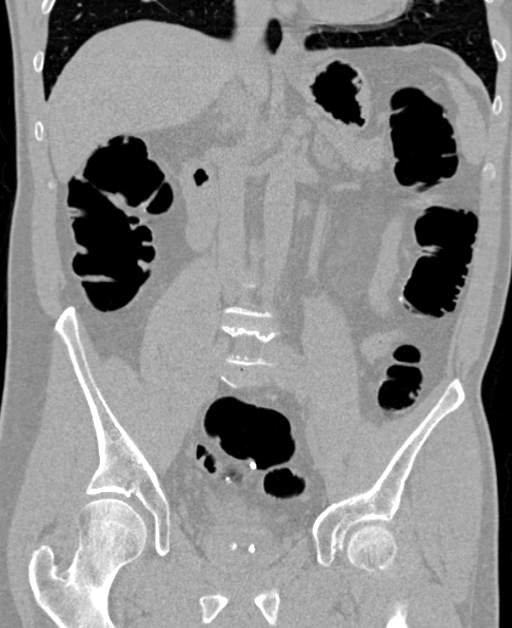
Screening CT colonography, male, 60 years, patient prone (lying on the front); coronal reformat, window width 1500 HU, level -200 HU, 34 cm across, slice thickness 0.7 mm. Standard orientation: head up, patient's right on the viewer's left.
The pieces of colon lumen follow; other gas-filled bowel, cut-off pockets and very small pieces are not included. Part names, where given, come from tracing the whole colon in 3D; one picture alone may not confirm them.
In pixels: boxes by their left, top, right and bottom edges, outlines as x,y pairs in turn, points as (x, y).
Colon lumen: 8 pieces.
Right colic (hepatic) flexure running into the upper cecum or lowest ascending colon, on the patient's right, at outline (118,136,122,137,122,145,129,142,129,137,139,138,146,158,157,166,163,178,136,205,129,204,119,191,97,189,127,217,136,217,136,223,128,224,131,231,140,226,149,230,151,240,140,243,154,251,149,261,136,260,148,275,132,297,116,309,101,310,93,304,82,283,116,281,111,276,80,275,74,270,75,256,85,255,89,250,77,242,73,224,76,217,86,213,69,205,69,182,88,182,84,175,88,160): 3.3 cm wide, gas only. Right colic (hepatic) flexure, on the patient's right, at outline (164,183,167,183,169,186,172,196,168,207,159,213,149,212,147,209,148,206,156,197,159,189): 1.0 cm wide, gas-filled, no fluid. Sigmoid colon near the rectum, near the midline, at (l=205, t=397, r=293, b=468): 3.4 cm wide, no fluid. Sigmoid colon, near the midline, at (l=264, t=469, r=303, b=496): 1.8 cm wide, gas-filled, no fluid. Sigmoid colon near the descending colon, on the patient's left, at (l=379, t=366, r=420, b=408): 1.8 cm wide, no fluid. Descending colon near the left colic (splenic) flexure, on the patient's left, at (l=390, t=89, r=457, b=186): 3.7 cm wide, gas only. Sigmoid-descending junction, on the patient's left, at (l=394, t=345, r=419, b=361): 1.1 cm wide, no fluid. Descending colon, on the patient's left, at outline (432,206,463,210,465,215,469,211,476,217,474,240,469,245,470,259,464,265,466,274,460,276,463,284,454,285,458,292,451,300,453,309,441,306,440,316,417,309,404,294,417,261,423,256,435,256,442,248,433,243,420,244,417,240,416,222): 3.0 cm wide, gas-filled, no fluid.